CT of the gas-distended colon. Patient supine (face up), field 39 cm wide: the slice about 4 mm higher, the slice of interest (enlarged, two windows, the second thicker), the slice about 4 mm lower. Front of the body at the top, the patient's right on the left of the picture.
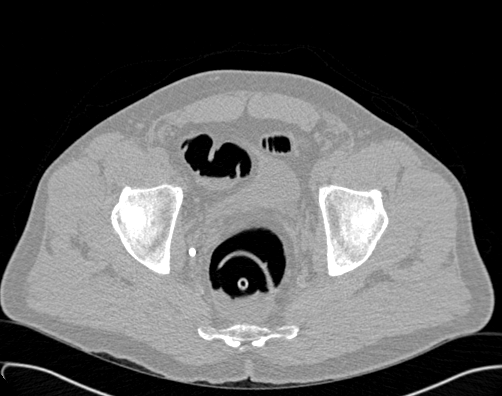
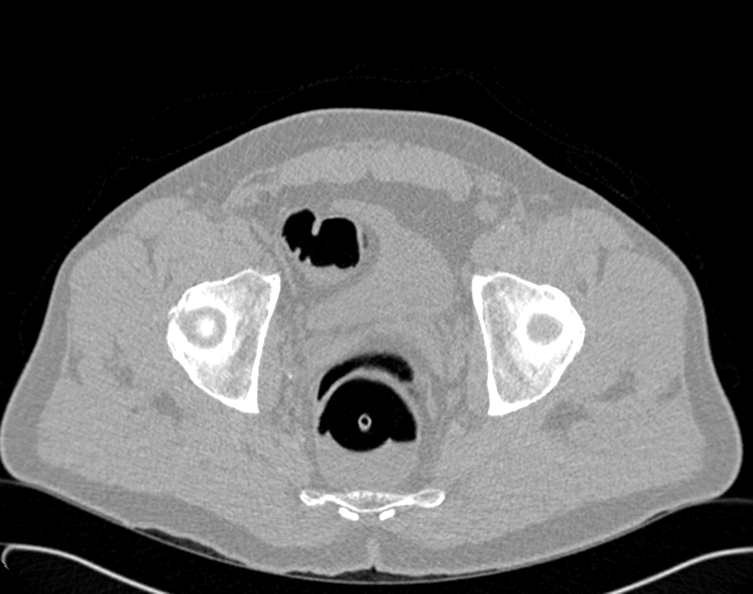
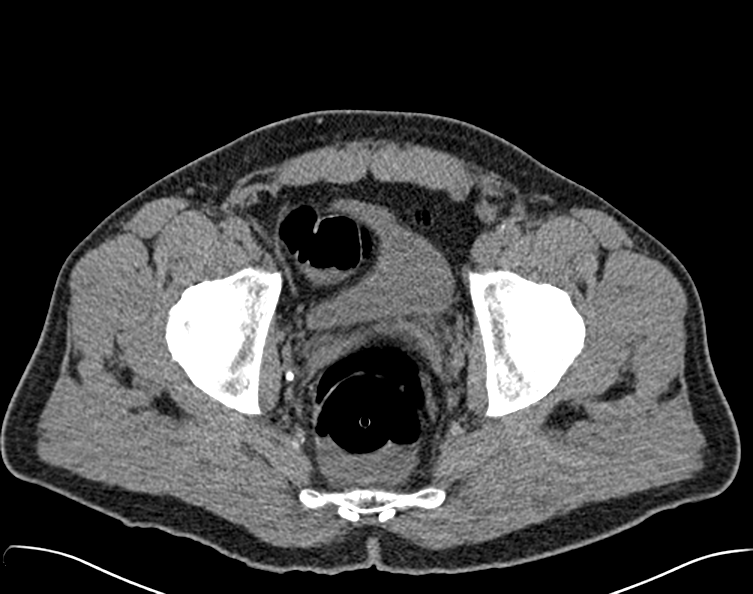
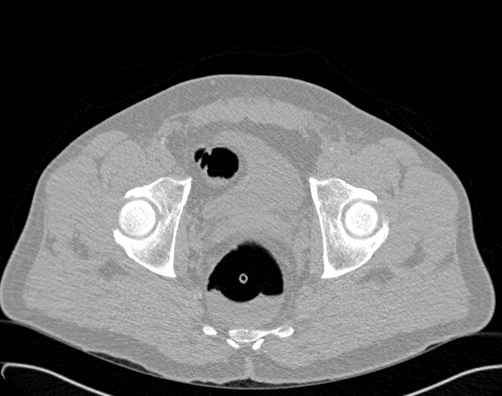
The slice lies about 13 cm below the top of the iliac crests.
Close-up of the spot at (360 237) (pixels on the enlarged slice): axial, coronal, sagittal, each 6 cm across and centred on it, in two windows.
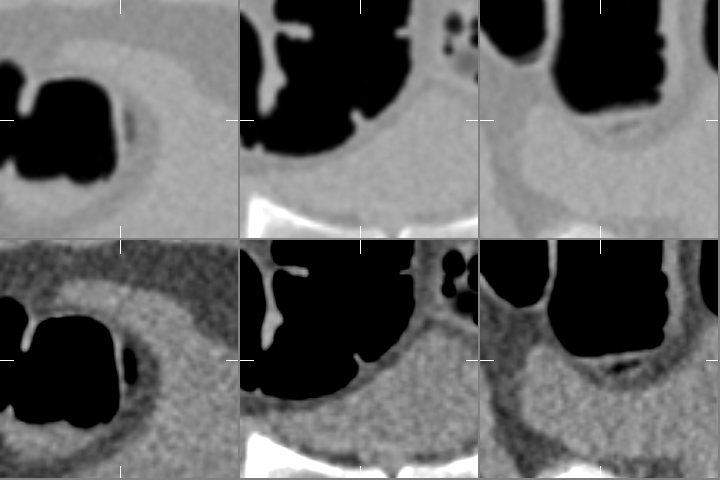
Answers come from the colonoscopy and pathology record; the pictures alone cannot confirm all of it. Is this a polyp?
Likely a fold or residue; no polyp is recorded here or elsewhere in this colon.